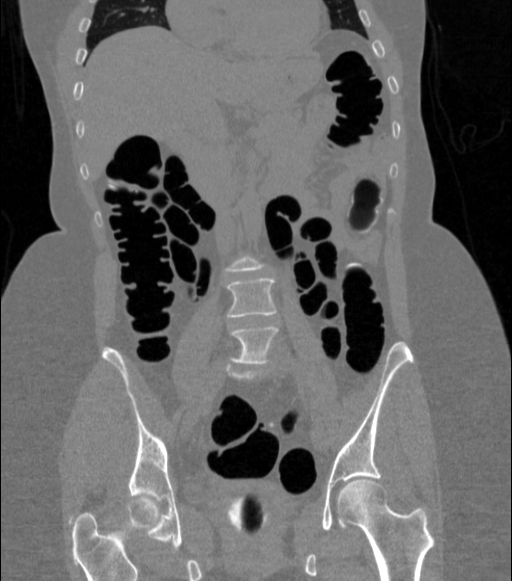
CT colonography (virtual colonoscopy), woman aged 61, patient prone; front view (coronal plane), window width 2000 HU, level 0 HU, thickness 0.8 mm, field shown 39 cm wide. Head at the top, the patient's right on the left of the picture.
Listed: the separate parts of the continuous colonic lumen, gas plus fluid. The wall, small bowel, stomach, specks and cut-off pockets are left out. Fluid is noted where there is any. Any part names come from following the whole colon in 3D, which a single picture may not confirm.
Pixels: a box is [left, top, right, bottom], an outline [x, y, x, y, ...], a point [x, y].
The open lumen of the colon shows in 10 places.
1. Ascending colon, on the patient's right: outline [107, 190, 144, 194, 131, 203, 142, 206, 141, 213, 152, 208, 158, 214, 153, 222, 164, 226, 151, 236, 166, 238, 161, 248, 168, 257, 159, 261, 168, 262, 172, 273, 170, 282, 156, 282, 164, 294, 173, 294, 160, 310, 168, 322, 159, 330, 133, 326, 126, 290, 137, 284, 122, 280, 122, 267, 130, 263, 120, 260, 126, 248, 119, 243, 128, 238, 115, 237, 121, 230, 112, 228, 110, 217, 121, 216, 113, 210, 122, 206, 105, 200]; 2.7 cm wide.
2. Hepatic flexure, on the patient's right: [107, 136, 160, 187]; 2.8 cm wide.
3. Cecum-ascending junction, on the patient's right: [137, 337, 168, 360]; 1.7 cm wide.
4. Sigmoid colon, near the midline: outline [258, 428, 271, 434, 277, 441, 276, 457, 267, 473, 262, 476, 226, 477, 210, 467, 208, 462, 210, 453, 216, 452, 216, 456, 219, 457, 224, 451, 245, 443]; 2.9 cm wide.
5. Sigmoid colon near the rectum, near the midline: [212, 396, 255, 444]; 2.4 cm wide.
6. Rectum, near the midline: [247, 501, 256, 527]; 0.5 cm wide.
7. Sigmoid colon, on the patient's left: [280, 449, 315, 493]; 2.6 cm wide.
8. Splenic flexure running into the transverse colon, on the patient's left: outline [346, 52, 359, 54, 370, 69, 368, 80, 380, 82, 379, 92, 374, 98, 380, 99, 382, 105, 380, 112, 374, 116, 377, 121, 368, 124, 371, 132, 359, 134, 358, 140, 344, 146, 328, 136, 332, 126, 340, 126, 337, 116, 348, 116, 337, 107, 337, 99, 343, 94, 332, 88, 341, 84, 342, 80, 329, 80, 326, 74, 335, 60]; 2.6 cm wide.
9. Descending colon near the sigmoid colon, on the patient's left: [343, 270, 383, 371]; 2.8 cm wide.
10. Descending colon, on the patient's left: [348, 181, 382, 231]; 2.1 cm wide; a trace of fluid.